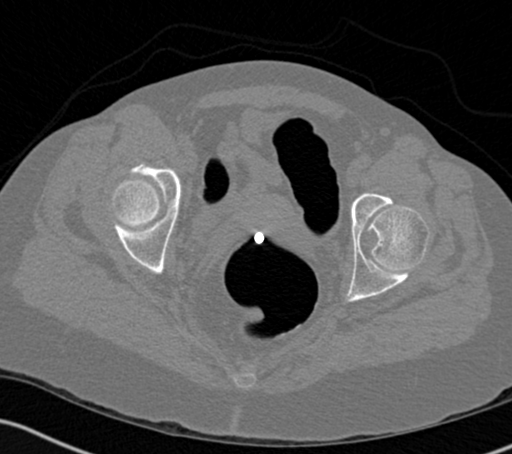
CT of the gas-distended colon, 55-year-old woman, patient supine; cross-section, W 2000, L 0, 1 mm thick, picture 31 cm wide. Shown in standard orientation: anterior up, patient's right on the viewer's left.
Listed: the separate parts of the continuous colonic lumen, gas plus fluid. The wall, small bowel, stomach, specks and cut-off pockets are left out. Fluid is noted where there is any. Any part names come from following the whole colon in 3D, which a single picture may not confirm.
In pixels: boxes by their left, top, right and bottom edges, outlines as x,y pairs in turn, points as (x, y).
Height: about 12 cm below the top of the iliac crests. 2 separate pieces of colon lumen.
| Part | Side | Place | Width | Content |
| --- | --- | --- | --- | --- |
| rectum | near the midline | (l=225, t=237, r=317, b=335) | 3.9 cm | gas-filled; some tagged residue lies along the wall |
| sigmoid colon | on the patient's left | outline (298,118,306,121,312,133,324,142,328,163,335,173,337,216,321,233,307,224,304,208,279,162,273,141,278,128) | 2.9 cm | gas |